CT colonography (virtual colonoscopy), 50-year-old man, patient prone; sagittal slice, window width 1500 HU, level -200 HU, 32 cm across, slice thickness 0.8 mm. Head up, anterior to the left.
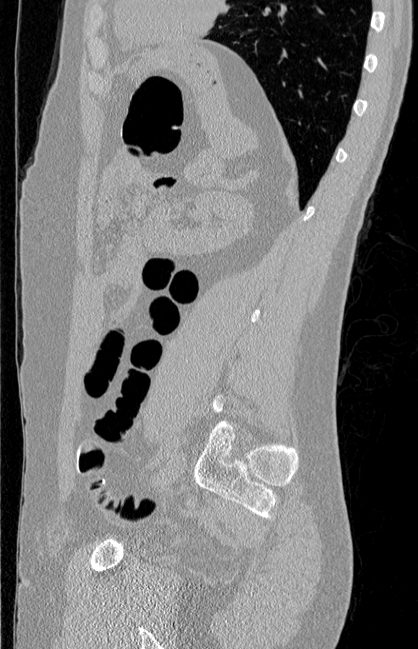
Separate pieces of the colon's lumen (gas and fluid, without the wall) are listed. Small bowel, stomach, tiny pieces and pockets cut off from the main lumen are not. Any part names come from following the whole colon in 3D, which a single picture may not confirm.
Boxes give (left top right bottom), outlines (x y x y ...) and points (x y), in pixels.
The plane lies 5 cm left of the midline. Colon lumen: 3 pieces.
1. Loop of colon: (76 449 103 471); 1.2 cm wide; a trace of fluid.
2. Loop of colon: outline (131 496 134 510 137 510 142 500 146 499 154 504 153 509 150 513 149 512 141 517 140 515 134 518 127 518 126 516 122 516 121 511 126 502 126 499); 1.0 cm wide; no fluid.
3. Loop of colon: (123 77 182 155); 3.7 cm wide; filled with gas.